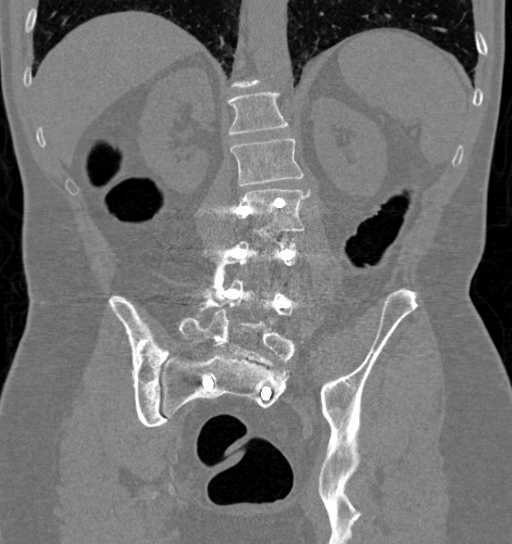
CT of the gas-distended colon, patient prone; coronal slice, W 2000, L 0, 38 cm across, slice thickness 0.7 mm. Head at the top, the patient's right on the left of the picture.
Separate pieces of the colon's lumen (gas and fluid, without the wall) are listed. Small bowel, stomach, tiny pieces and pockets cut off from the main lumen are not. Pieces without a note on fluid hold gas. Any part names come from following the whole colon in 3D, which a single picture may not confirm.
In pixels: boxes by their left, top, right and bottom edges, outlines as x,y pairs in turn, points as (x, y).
5 separate pieces of colon lumen.
Cecum near the ascending colon, on the patient's right, at (l=88, t=144, r=120, b=185): 2.2 cm wide. Cecum, on the patient's right, at (l=106, t=178, r=161, b=221): 3.1 cm wide. Rectosigmoid region at outline (221,415,228,415,237,419,245,427,245,432,225,448,220,460,209,465,203,462,198,454,198,439,207,421): 2.3 cm wide. Rectum, near the midline, at (l=208, t=439, r=292, b=504): 4.0 cm wide. Descending colon, on the patient's left, at outline (395,197,404,197,407,200,401,216,402,222,395,237,374,264,363,262,362,266,356,265,346,251,347,241,357,234,358,227,365,220,376,216,382,210,382,205): 2.5 cm wide.